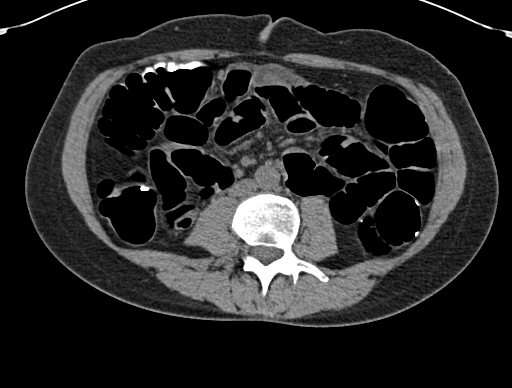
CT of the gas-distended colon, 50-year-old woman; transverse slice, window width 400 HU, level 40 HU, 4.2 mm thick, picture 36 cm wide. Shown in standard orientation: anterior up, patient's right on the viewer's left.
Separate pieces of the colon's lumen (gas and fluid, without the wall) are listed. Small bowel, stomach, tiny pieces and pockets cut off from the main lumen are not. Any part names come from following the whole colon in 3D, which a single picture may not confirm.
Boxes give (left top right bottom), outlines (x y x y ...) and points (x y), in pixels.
The fluid lies against the anterior wall of the bowel, so the patient is prone (face down).
The slice lies about 3 cm above the iliac crests. 5 separate pieces of colon lumen.
1. Transverse colon running into the hepatic flexure, on the patient's right: outline (170 62 200 63 208 71 208 82 196 75 202 90 197 105 189 112 180 111 177 108 180 102 163 82 161 89 169 106 161 107 150 97 153 103 150 107 162 115 157 126 150 127 152 135 147 138 134 131 132 134 144 145 135 148 123 142 119 146 99 126 102 119 115 121 104 114 107 101 113 98 112 90 119 86 129 92 127 79 132 74 139 76 142 85 148 85 145 70); 2.7 cm wide; about 10% fluid, contrast-tagged, about 420 HU, up to 9 mm deep, fluid at (144 62 202 74).
2. Ascending colon near the cecum, on the patient's right: (100 190 154 242); 2.8 cm wide; gas-filled; some tagged residue lies along the wall.
3. Descending colon, on the patient's left: (361 222 373 244); 0.6 cm wide; filled with gas.
4. Transverse colon, on the patient's left: (367 87 426 139); 2.6 cm wide; gas-filled, no fluid.
5. Descending colon, on the patient's left: (379 192 419 243); 2.6 cm wide; gas only.
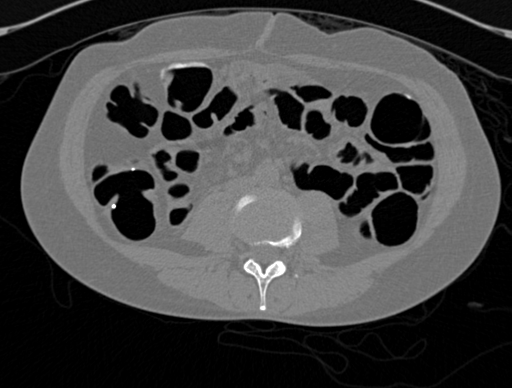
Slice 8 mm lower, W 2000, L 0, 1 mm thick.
6 separate pieces of colon lumen.
1. Cecum near the ascending colon, on the patient's right: (93 166 105 180); 0.7 cm wide; gas-filled, no fluid.
2. Ascending colon near the cecum, on the patient's right: outline (129 171 144 171 150 175 153 182 153 187 142 189 140 193 152 206 154 226 147 236 139 239 132 239 123 234 112 218 112 210 117 206 119 194 116 192 102 204 94 192 96 186 108 177); 2.7 cm wide; gas, with bright residue at its wall.
3. Transverse colon running into the hepatic flexure, on the patient's right: outline (118 86 125 87 131 98 136 97 143 104 149 105 156 110 157 115 151 125 144 121 139 122 147 130 145 135 136 136 132 134 120 122 114 121 108 116 107 104 118 105 111 98 111 93); 1.9 cm wide; gas only.
4. Transverse colon, on the patient's right: (168 62 211 111); 2.5 cm wide; 10% of it is fluid, tagged (460 HU), up to 6 mm deep, fluid at (169 62 206 69).
5. Transverse colon, on the patient's left: (371 94 429 142); 3.2 cm wide; gas only.
6. Descending colon, on the patient's left: (372 193 416 245); 3.0 cm wide; gas-filled, no fluid.
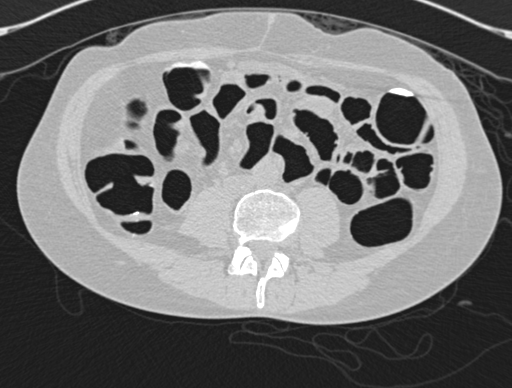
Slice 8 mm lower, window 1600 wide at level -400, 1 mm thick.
6 separate pieces of colon lumen.
1. Cecum near the ascending colon, on the patient's right: (85 154 153 214); 2.4 cm wide; gas only.
2. Ascending colon near the hepatic flexure, on the patient's right: (122 221 150 233); 0.8 cm wide; no fluid.
3. Cecum, on the patient's right: (130 101 144 115); 0.8 cm wide; filled with gas.
4. Transverse colon, on the patient's right: (163 62 207 109); 2.3 cm wide; fluid fills about 15%, contrast-tagged, about 370 HU, up to 6 mm deep, fluid at (172 62 206 70).
5. Descending colon, on the patient's left: (351 199 411 245); 2.8 cm wide; no fluid.
6. Transverse colon, on the patient's left: (376 88 425 143); 3.2 cm wide; 10% of it is fluid, contrast-tagged, about 1550 HU, up to 6 mm deep, fluid at (390 88 413 96).